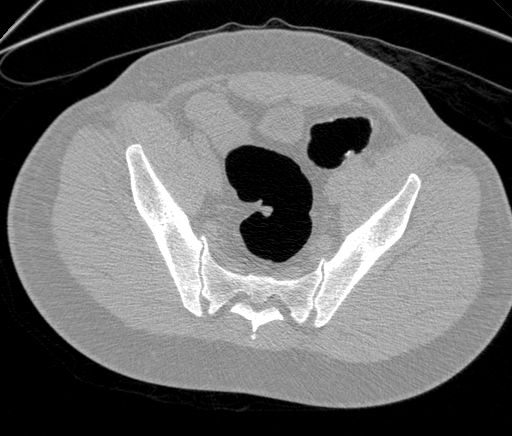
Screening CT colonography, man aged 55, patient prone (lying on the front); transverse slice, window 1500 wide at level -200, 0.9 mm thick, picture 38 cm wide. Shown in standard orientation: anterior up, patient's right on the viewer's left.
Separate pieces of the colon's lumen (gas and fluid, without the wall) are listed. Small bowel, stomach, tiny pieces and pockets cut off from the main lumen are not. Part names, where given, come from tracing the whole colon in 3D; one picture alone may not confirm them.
Boxes give (left top right bottom), outlines (x y x y ...) and points (x y), in pixels.
Height: about 10 cm below the iliac crests. Colon lumen: 2 pieces.
| Part | Side | Place | Width | Content |
| --- | --- | --- | --- | --- |
| sigmoid colon near the rectum | near the midline | (226 146 311 261) | 3.7 cm | gas only |
| sigmoid colon | on the patient's left | (308 118 370 167) | 2.7 cm | filled with gas |